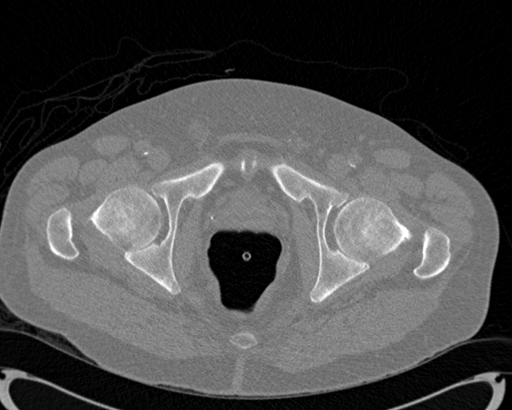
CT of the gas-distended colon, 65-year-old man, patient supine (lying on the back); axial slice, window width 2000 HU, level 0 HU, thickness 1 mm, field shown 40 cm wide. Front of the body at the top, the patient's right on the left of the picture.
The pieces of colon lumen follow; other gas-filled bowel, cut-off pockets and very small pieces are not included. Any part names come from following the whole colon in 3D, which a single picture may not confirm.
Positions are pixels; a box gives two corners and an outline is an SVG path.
The slice lies about 16 cm below the top of the iliac crests. The open lumen of the colon shows in one place.
| Part | Side | Place | Width | Content |
| --- | --- | --- | --- | --- |
| rectum | near the midline | x1=208 y1=232 x2=280 y2=309 | 4.7 cm | no fluid |
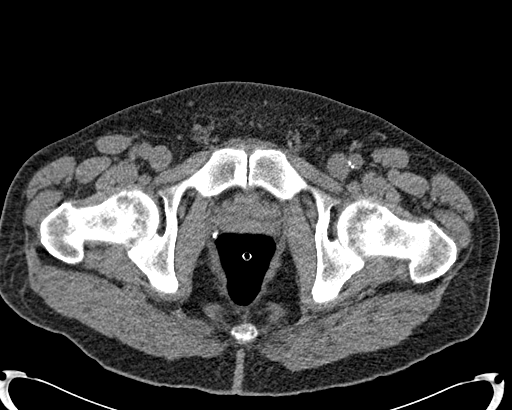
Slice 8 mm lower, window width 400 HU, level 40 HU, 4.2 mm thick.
One piece of colon lumen.
| Part | Side | Place | Width | Content |
| --- | --- | --- | --- | --- |
| rectum | near the midline | outline M224 236L253 239L259 237L272 241L273 249L256 291L246 302L236 300L231 294L229 274L218 245V240Z | 3.3 cm | gas only |
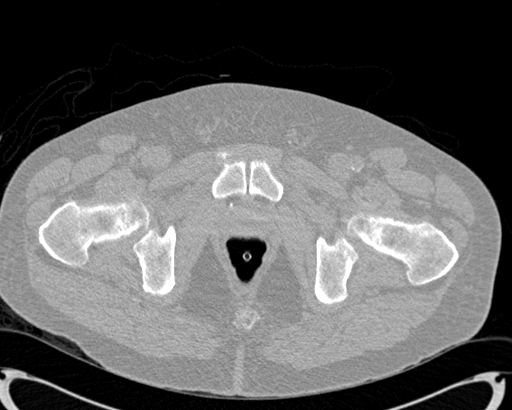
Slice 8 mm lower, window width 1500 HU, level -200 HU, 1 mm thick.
One piece of colon lumen.
| Part | Side | Place | Width | Content |
| --- | --- | --- | --- | --- |
| rectum | near the midline | outline M233 239L246 241L257 240L265 245V250L261 255L260 263L248 280H242L238 276L236 267L232 263L227 242Z | 2.3 cm | gas-filled, no fluid |